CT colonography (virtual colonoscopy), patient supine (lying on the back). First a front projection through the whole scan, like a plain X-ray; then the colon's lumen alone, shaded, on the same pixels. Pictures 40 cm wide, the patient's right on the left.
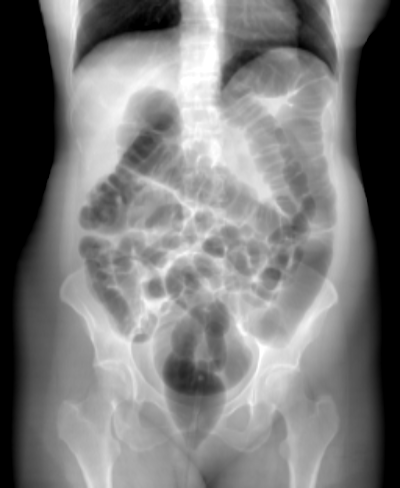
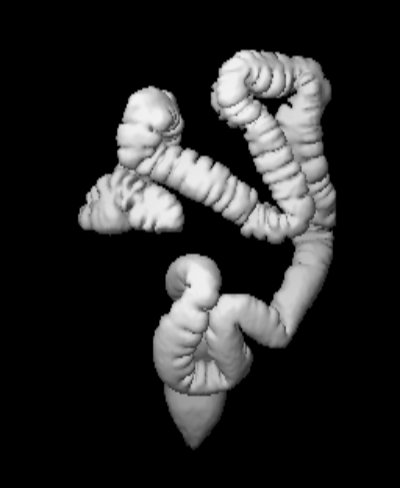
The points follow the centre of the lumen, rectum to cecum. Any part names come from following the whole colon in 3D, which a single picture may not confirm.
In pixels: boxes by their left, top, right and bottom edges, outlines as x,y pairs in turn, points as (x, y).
Rectum: (195, 441) to (208, 405) to (195, 374) to (190, 359).
Rectosigmoid region: (190, 359) to (200, 330) to (215, 318).
Sigmoid colon: (215, 318) to (187, 292) to (184, 277) to (202, 274) to (192, 305) to (176, 333) to (172, 362) to (193, 379) to (232, 373) to (228, 350) to (224, 319) to (252, 314) to (270, 332) to (276, 326).
Junction of the sigmoid and descending colon: (276, 326) to (296, 295) to (311, 264) to (312, 252).
Descending colon: (312, 252) to (317, 215) to (316, 188) to (303, 157) to (298, 125) to (310, 97).
Splenic flexure: (310, 97) to (290, 75) to (257, 74).
Transverse colon: (257, 74) to (230, 81) to (241, 116) to (266, 143) to (283, 177) to (296, 215) to (265, 223) to (235, 203) to (205, 183) to (171, 167) to (139, 153).
Right colic (hepatic) flexure: (139, 153) to (145, 121) to (162, 117) to (162, 131).
Ascending colon: (162, 131) to (146, 157) to (123, 182) to (95, 210) to (95, 213).
Upper cecum or lowest ascending colon: (95, 213) to (122, 200).
Cecum: (122, 200) to (152, 208).
Length along the centre, lowest rectum to cecum: 178 cm. Gas 1,930 mL, fluid 10 mL. Widest in the junction of the sigmoid and descending colon, 3.7 cm. Above the top of the iliac crests, the splenic flexure rises 18 cm and the hepatic flexure 14 cm.